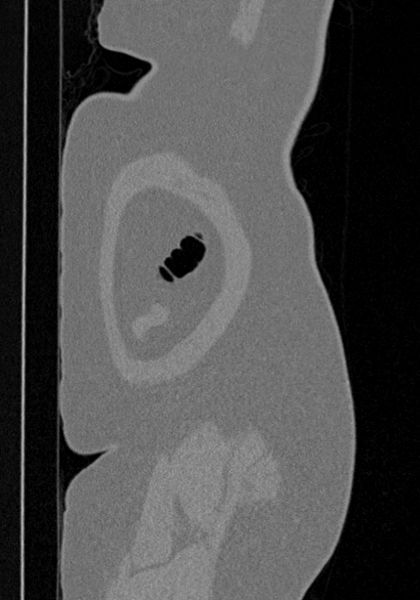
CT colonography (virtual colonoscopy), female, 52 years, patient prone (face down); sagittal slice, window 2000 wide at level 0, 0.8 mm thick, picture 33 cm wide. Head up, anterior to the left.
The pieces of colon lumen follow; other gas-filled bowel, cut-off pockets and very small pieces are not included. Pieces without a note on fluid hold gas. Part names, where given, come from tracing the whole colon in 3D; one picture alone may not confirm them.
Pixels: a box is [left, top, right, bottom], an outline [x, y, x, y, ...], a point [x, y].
The plane lies 15 cm left of the midline. 2 separate pieces of colon lumen.
1. Transverse colon: [160, 267, 172, 281]; 0.5 cm wide.
2. Transverse colon: outline [187, 237, 191, 237, 201, 243, 204, 251, 201, 258, 196, 262, 195, 266, 191, 270, 181, 276, 177, 276, 165, 264, 165, 261, 167, 258, 172, 257, 171, 254, 174, 250, 182, 249, 181, 242]; 1.9 cm wide.